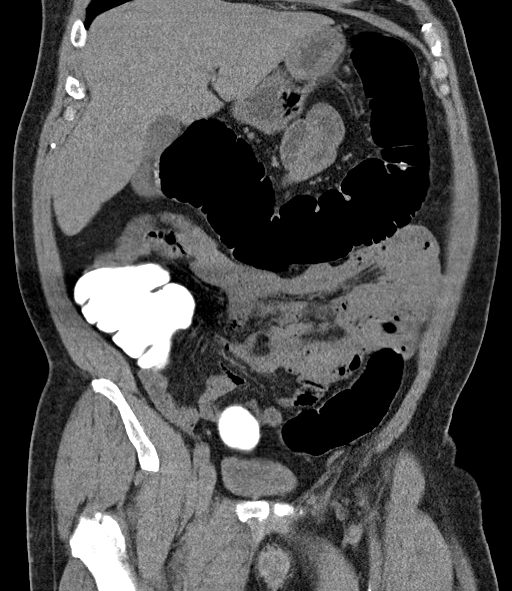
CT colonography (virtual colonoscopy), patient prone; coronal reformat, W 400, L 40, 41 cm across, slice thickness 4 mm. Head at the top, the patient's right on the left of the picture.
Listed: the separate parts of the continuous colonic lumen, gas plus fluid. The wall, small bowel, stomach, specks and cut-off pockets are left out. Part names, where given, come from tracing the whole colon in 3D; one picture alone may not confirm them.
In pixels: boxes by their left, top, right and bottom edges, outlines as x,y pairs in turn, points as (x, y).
The open lumen of the colon shows in 4 places.
1. Stretch from the ascending colon to the cecum, on the patient's right: outline (110,258,127,267,157,266,192,299,189,321,170,335,168,353,160,366,141,365,115,340,113,330,100,332,75,297,78,281,98,262); 6.2 cm wide; filled with fluid, tagged bright, near 530 HU.
2. Transverse colon near the left colic (splenic) flexure, across the midline: outline (388,38,402,43,414,59,425,134,410,147,424,149,425,163,417,169,425,175,424,193,406,223,391,220,390,235,352,243,345,255,325,261,260,266,238,259,237,246,222,241,208,219,211,210,203,210,206,201,182,201,154,183,152,175,168,149,195,123,205,126,209,120,231,131,233,141,239,139,260,165,258,182,267,181,271,196,271,224,295,199,313,200,314,214,330,191,351,202,342,184,368,160,379,161,392,177,389,146,379,145,372,132,372,101,383,93,368,95,356,63,374,69,354,57,356,49); 5.8 cm wide; a little fluid, not tagged, about 0 HU, fluid at (l=152, t=166, r=162, b=188).
3. Sigmoid colon, near the midline: (l=221, t=408, r=258, b=446); 2.7 cm wide; fluid-filled, almost no gas, contrast-tagged, about 980 HU.
4. Sigmoid colon near the descending colon, on the patient's left: outline (383,351,399,357,400,370,385,412,371,428,319,453,288,444,283,430,290,421,312,410,320,416,329,400,345,390,354,390,371,360); 3.6 cm wide; no fluid.